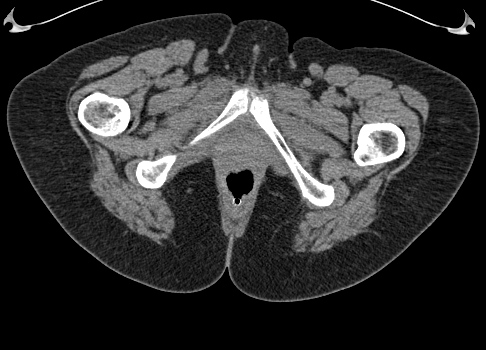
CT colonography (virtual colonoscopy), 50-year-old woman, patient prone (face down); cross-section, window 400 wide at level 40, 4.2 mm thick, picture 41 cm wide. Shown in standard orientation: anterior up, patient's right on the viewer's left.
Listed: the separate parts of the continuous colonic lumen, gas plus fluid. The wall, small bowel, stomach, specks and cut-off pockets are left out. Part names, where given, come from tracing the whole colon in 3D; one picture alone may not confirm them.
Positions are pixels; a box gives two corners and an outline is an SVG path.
Level: about 20 cm below the top of the iliac crests. One piece of colon lumen.
| Part | Side | Place | Width | Content |
| --- | --- | --- | --- | --- |
| rectum | near the midline | outline M242 173L249 174L251 185L247 191L242 192L238 196L236 194L239 193L241 189L237 186L233 190L231 189L229 187L228 180L232 176L236 179Z | 1.2 cm | gas only |